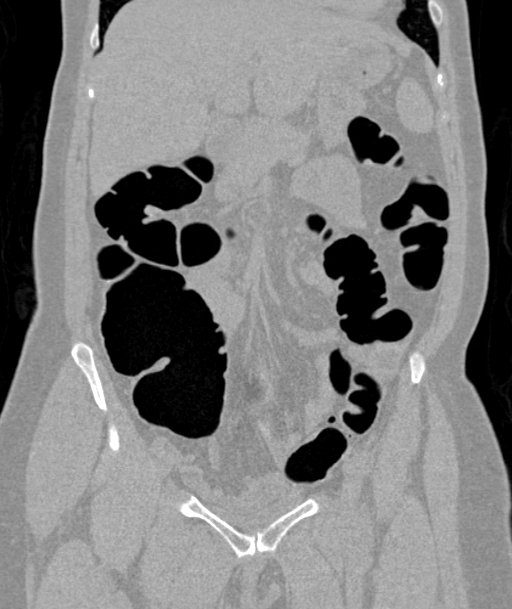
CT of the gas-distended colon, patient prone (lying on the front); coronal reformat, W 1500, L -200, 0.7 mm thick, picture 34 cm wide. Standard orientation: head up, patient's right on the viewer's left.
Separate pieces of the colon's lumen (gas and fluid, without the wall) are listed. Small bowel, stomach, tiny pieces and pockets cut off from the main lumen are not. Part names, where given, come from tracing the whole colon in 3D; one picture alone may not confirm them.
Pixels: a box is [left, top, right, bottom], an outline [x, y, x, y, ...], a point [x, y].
The open lumen of the colon shows in 12 places.
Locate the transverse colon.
On the patient's right, outline [152, 167, 180, 169, 200, 185, 197, 197, 177, 208, 163, 209, 146, 203, 142, 209, 146, 215, 140, 220, 143, 225, 160, 220, 173, 225, 175, 265, 155, 262, 134, 252, 122, 234, 117, 238, 109, 235, 109, 227, 100, 223, 95, 211, 96, 203, 105, 194, 117, 193, 112, 189, 117, 182, 139, 171, 150, 180], 2.7 cm wide, gas only; on the patient's right, [181, 224, 219, 265], 2.4 cm wide, gas only; on the patient's right, [186, 157, 212, 181], 1.2 cm wide, no fluid; on the patient's left, [308, 215, 324, 231], 0.9 cm wide, gas-filled, no fluid; on the patient's left, outline [351, 235, 363, 239, 374, 254, 372, 260, 377, 265, 369, 273, 380, 272, 384, 282, 384, 292, 379, 297, 385, 298, 385, 303, 372, 312, 371, 319, 400, 310, 411, 322, 404, 336, 395, 341, 376, 338, 358, 343, 341, 327, 341, 320, 348, 316, 337, 310, 338, 297, 344, 293, 339, 286, 345, 277, 340, 275, 334, 279, 327, 274, 324, 254, 333, 243], 2.6 cm wide, gas-filled, no fluid; on the patient's left, outline [359, 117, 368, 119, 378, 126, 377, 136, 379, 139, 383, 136, 389, 136, 396, 142, 398, 149, 387, 161, 375, 162, 370, 157, 359, 159, 356, 155, 348, 128, 352, 120], 1.9 cm wide, no fluid; on the patient's left, outline [413, 182, 419, 185, 435, 185, 441, 188, 447, 199, 447, 217, 444, 219, 432, 217, 419, 204, 413, 203, 409, 212, 410, 217, 405, 224, 392, 229, 386, 228, 381, 219, 384, 209, 397, 202], 1.7 cm wide, gas only; on the patient's left, [401, 222, 446, 288], 2.3 cm wide, gas only.
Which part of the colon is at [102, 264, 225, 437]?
Cecum near the ascending colon, 5.5 cm wide, filled with gas.
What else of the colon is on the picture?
Ascending colon, on the patient's right, [98, 246, 133, 277], 1.8 cm wide, gas-filled, no fluid.
Sigmoid colon, on the patient's left, outline [327, 428, 337, 430, 345, 439, 346, 445, 340, 456, 325, 470, 324, 476, 321, 478, 295, 480, 289, 477, 286, 472, 289, 458, 301, 446, 313, 441], 2.3 cm wide, filled with gas.
Sigmoid colon, on the patient's left, outline [358, 374, 365, 374, 370, 378, 375, 383, 379, 395, 379, 398, 375, 402, 376, 410, 372, 422, 363, 432, 357, 432, 348, 426, 343, 416, 345, 412, 355, 416, 361, 415, 364, 411, 361, 406, 353, 403, 349, 399, 354, 391, 364, 390, 366, 388, 355, 381, 355, 377], 1.2 cm wide, gas only.